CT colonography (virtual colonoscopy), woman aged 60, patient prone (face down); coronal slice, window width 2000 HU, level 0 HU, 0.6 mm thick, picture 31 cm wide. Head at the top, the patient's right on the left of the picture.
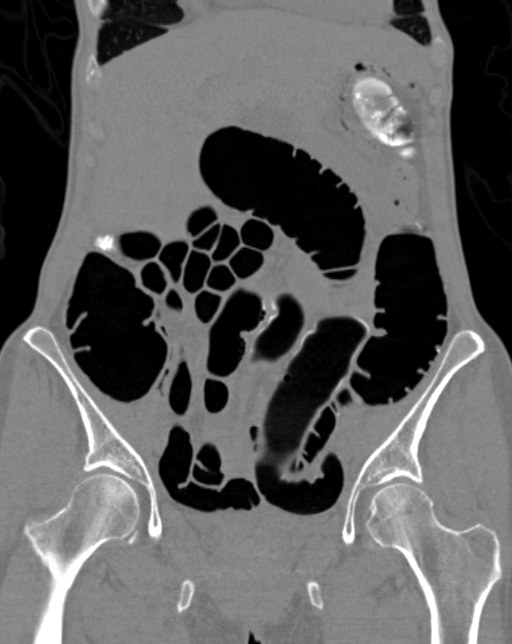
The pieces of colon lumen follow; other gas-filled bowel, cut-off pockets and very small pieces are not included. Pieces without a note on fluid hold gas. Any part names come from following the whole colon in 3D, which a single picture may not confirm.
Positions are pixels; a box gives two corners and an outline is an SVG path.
The open lumen of the colon shows in 11 places.
1. Cecum, on the patient's right: x1=67 y1=253 x2=166 y2=400; 4.2 cm wide.
2. Ascending colon near the cecum, on the patient's right: x1=96 y1=236 x2=115 y2=250; 0.8 cm wide; filled with fluid, tagged (970 HU).
3. Transverse colon near the right colic (hepatic) flexure, on the patient's left: outline M227 127L285 142L292 147V157L299 149L320 164L319 174L329 169L339 177L334 186L348 187L356 199L352 208L360 207L363 219L357 262L320 268L312 258L319 250L306 252L298 245V238L289 237L279 223L253 215L254 208L239 210L228 205L214 193L202 175L201 152L209 135Z; 4.5 cm wide.
4. Sigmoid colon, near the midline: outline M238 291L253 294L261 303H266L261 309L264 313L260 314L262 318L254 329L239 331L244 349L234 369L225 375L215 374L208 367L211 330L229 299Z; 2.1 cm wide; a trace of fluid.
5. Sigmoid colon, near the midline: outline M287 296L297 304L301 314V324L287 349L274 357H267L261 354L257 346L261 337V330L268 324L270 316H277L279 313V309L272 308L269 303H278Z; 1.8 cm wide; a trace of fluid.
6. Sigmoid colon, on the patient's left: outline M330 455L336 458L340 465L342 481L335 501L322 511L296 513L281 508L270 502L259 487L257 467L260 465H272L278 482H307L312 485L318 478L325 476L323 465Z; 1.8 cm wide.
7. Sigmoid colon near the descending colon, on the patient's left: outline M347 318L362 321L366 330L344 374L311 411L296 446L274 451L268 437L270 406L286 382L284 376L292 361L305 347L304 338L327 319Z; 2.9 cm wide; gas-filled; some tagged residue lies along the wall.
8. Transverse colon, on the patient's left: outline M325 408H329L331 411L334 418V424L322 446L313 455L310 461H308L304 457V455L309 454L305 448L311 433L317 438L320 437V433L315 429V427L322 416Z; 0.9 cm wide.
9. Transverse colon, on the patient's left: x1=325 y1=269 x2=354 y2=278; 0.5 cm wide.
10. Transverse colon, on the patient's left: outline M395 234H415L432 244L445 298V315L437 313L435 318L445 321V334L441 344L433 346L436 354L427 361V369L415 370L422 375L411 389L405 385V394L399 399L389 395L387 402L370 404L354 389L351 378L357 373L370 379L369 371L358 364V358L372 336L382 338L388 334L374 324L376 314L386 312L375 303L376 289L381 283L376 278V263L384 239Z; 3.7 cm wide.
11. Left colic (splenic) flexure, on the patient's left: x1=352 y1=79 x2=411 y2=145; 2.4 cm wide; fluid-filled, almost no gas, tagged bright, near 460 HU.